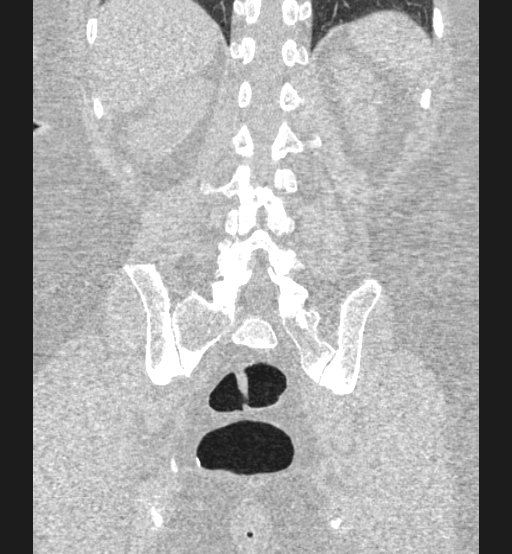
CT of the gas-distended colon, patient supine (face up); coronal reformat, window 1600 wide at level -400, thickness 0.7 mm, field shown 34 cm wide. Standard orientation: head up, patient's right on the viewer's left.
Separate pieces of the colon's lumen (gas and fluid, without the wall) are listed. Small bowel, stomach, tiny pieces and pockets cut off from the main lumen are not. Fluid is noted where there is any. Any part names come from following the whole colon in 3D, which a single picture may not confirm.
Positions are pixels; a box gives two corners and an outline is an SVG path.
Colon lumen: 3 pieces.
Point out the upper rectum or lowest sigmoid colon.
Near the midline, x1=209 y1=374 x2=243 y2=411, 1.8 cm wide.
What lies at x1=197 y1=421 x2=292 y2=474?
Rectum, 3.5 cm wide.
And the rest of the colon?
Sigmoid colon, near the midline, x1=245 y1=363 x2=285 y2=406, 2.2 cm wide.